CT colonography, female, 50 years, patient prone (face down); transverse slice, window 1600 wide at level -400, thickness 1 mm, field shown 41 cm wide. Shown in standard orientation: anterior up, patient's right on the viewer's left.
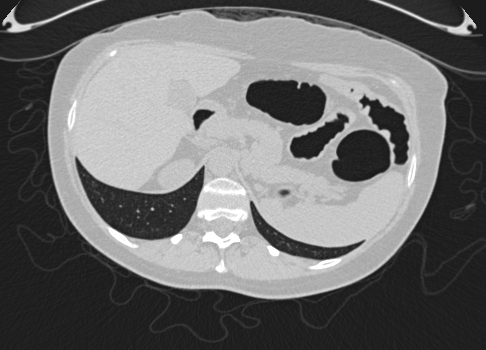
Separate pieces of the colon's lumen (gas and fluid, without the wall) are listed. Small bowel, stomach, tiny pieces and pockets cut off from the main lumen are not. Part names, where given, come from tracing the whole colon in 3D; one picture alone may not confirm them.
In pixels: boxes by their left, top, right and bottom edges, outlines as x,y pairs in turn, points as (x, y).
Level: about 15 cm above the iliac crests. Colon lumen: 2 pieces.
1. Colonic loop, on the patient's left: (l=246, t=81, r=325, b=124); 3.2 cm wide; no fluid.
2. Colonic loop, on the patient's left: (l=332, t=130, r=389, b=180); 4.0 cm wide; gas only.